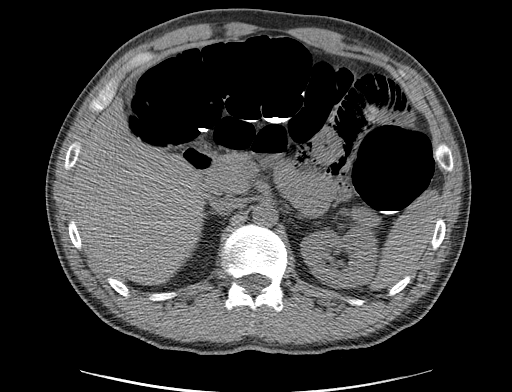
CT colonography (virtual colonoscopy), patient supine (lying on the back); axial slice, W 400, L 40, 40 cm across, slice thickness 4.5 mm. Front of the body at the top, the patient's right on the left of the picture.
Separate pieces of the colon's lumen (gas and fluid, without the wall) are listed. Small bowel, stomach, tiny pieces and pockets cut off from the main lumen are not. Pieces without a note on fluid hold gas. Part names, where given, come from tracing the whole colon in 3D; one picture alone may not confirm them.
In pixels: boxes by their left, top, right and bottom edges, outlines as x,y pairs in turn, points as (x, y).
Height: about 12 cm above the iliac crests. Colon lumen: 3 pieces.
1. Stretch from the transverse colon to the ascending colon, across the midline: outline (263,36,274,41,293,40,310,59,307,79,298,94,301,103,285,121,266,120,262,103,258,105,257,118,235,116,227,108,231,95,226,93,219,97,221,104,212,98,207,102,220,111,213,125,203,127,194,121,192,125,198,132,173,142,162,137,136,112,136,99,156,117,150,99,139,94,137,86,148,71,161,63,174,59,182,64,179,55,184,58,184,52,197,50,204,67,204,48,220,43,245,44); 5.1 cm wide; a little fluid, tagged bright, near 1210 HU, up to 5 mm deep, fluid at (l=265, t=116, r=287, b=122).
2. Ascending colon, on the patient's right: (l=135, t=122, r=160, b=143); 0.7 cm wide.
3. Descending colon, on the patient's left: (l=353, t=127, r=433, b=209); 5.7 cm wide; gas-filled; some tagged residue lies along the wall.